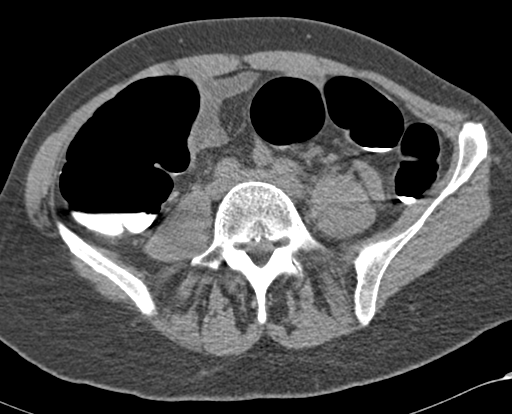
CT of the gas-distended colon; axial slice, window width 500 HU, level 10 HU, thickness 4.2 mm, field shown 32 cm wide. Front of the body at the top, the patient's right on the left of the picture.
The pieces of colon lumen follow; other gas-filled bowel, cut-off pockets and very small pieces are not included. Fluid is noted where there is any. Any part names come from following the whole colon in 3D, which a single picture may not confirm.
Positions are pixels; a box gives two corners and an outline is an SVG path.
Position: supine (lying on the back), as the fluid layers on the posterior side.
Height: about 3 cm below the top of the iliac crests. The open lumen of the colon shows in 5 places.
1. Stretch from the ascending colon to the cecum, on the patient's right: x1=61 y1=78 x2=189 y2=234; 5.1 cm wide; about 10% fluid, tagged (680 HU), up to 17 mm deep, fluid at x1=72 y1=208 x2=155 y2=234.
2. Cecum, on the patient's right: outline M175 77L187 80L195 88L197 94V108L194 114L179 95L176 87L172 83V78Z; 1.0 cm wide.
3. Sigmoid colon, near the midline: x1=251 y1=78 x2=322 y2=143; 3.8 cm wide.
4. Sigmoid colon, on the patient's left: x1=326 y1=78 x2=402 y2=151; 3.1 cm wide; under 5% fluid, tagged bright, near 940 HU, up to 4 mm deep, fluid at x1=362 y1=146 x2=390 y2=151.
5. Junction of the sigmoid and descending colon, on the patient's left: outline M420 124L427 126L433 132L436 138L437 153L432 160L436 166L433 171L434 178L416 197L412 194H399L396 178L402 168V163L421 165L426 162L425 158L402 149L406 133L411 127Z; 1.9 cm wide; gas, with bright residue at its wall.
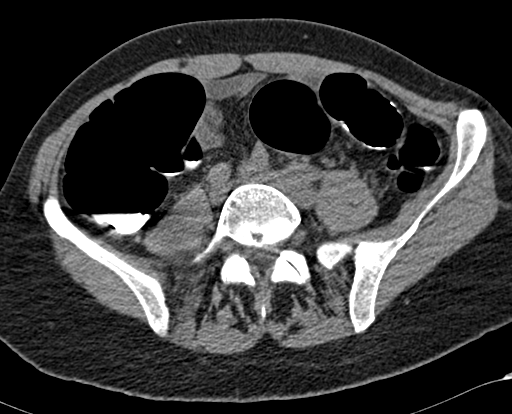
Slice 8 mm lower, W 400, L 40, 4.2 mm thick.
The open lumen of the colon shows in 6 places.
1. Stretch from the ascending colon to the cecum, on the patient's right: outline M167 74L195 80L203 92L202 108L177 150L180 168L165 171L153 164L147 166L151 173L164 179L163 196L137 229L121 232L110 223L88 217V209H76L70 203L65 180L74 172L66 167L67 157L78 131L91 122V115L102 104L109 101L113 107L122 91L143 79Z; 4.9 cm wide; 5% of it is fluid, contrast-tagged, about 1030 HU, up to 14 mm deep, fluid at x1=88 y1=210 x2=148 y2=232.
2. Cecum, on the patient's right: x1=185 y1=140 x2=199 y2=165; 0.8 cm wide; about 30% fluid, contrast-tagged, about 440 HU, up to 5 mm deep, fluid at x1=185 y1=158 x2=199 y2=165.
3. Sigmoid colon, near the midline: x1=251 y1=81 x2=328 y2=151; 3.6 cm wide.
4. Sigmoid colon, on the patient's left: outline M333 75H354L363 80L364 87L357 106L377 94L393 108L399 117L400 127L390 144L378 148L366 142L351 130L345 118H337L329 112L324 105L321 89L325 80Z; 2.7 cm wide; gas-filled; some tagged residue lies along the wall.
5. Junction of the sigmoid and descending colon, on the patient's left: x1=400 y1=174 x2=417 y2=189; 0.9 cm wide.
6. Junction of the sigmoid and descending colon, on the patient's left: outline M425 132L430 135L434 142L438 151L437 155L429 164L406 162L401 155L402 150L419 144L421 142L418 141V138L421 136L425 137Z; 1.4 cm wide.
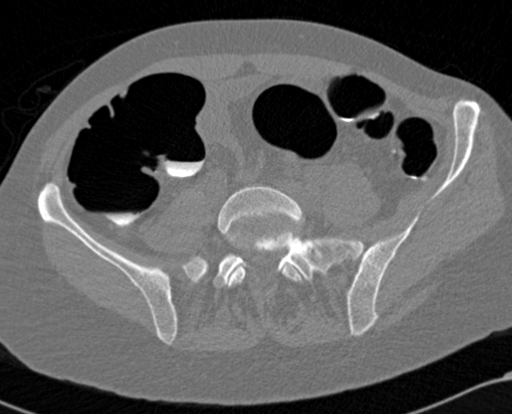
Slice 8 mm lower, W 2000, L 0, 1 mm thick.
5 separate pieces of colon lumen.
1. Stretch from the ascending colon to the cecum, on the patient's right: outline M166 73L188 76L203 88L204 101L193 125L203 145V162L191 175L173 176L167 172V154H156L154 169L149 165L139 168L156 181V196L139 210L138 217L118 225L103 218L102 210L87 209L77 200V185L68 175L73 149L79 133L92 127L89 119L95 112L106 106L113 118L112 99H124L129 87L140 79Z; 4.6 cm wide; fluid fills about 5%, contrast-tagged, about 870 HU, up to 12 mm deep, fluid at x1=165 y1=158 x2=203 y2=176 and x1=101 y1=211 x2=141 y2=225.
2. Sigmoid colon, on the patient's left: x1=253 y1=85 x2=336 y2=157; 3.9 cm wide.
3. Sigmoid colon, on the patient's left: x1=329 y1=75 x2=384 y2=117; 2.3 cm wide; gas-filled; some tagged residue lies along the wall.
4. Sigmoid colon, on the patient's left: outline M382 113H390L392 116V124L383 136L374 137L369 135L366 132L365 123L360 127L357 126L358 123L363 121L376 119Z; 1.2 cm wide.
5. Junction of the sigmoid and descending colon, on the patient's left: x1=397 y1=118 x2=435 y2=175; 1.9 cm wide.